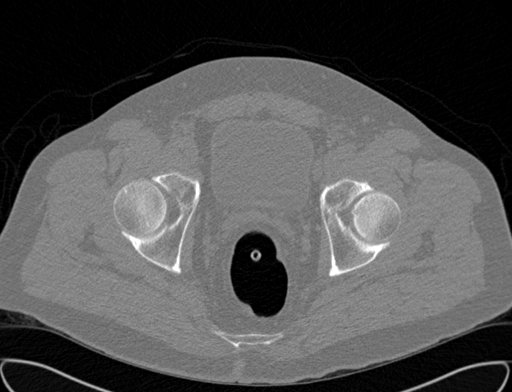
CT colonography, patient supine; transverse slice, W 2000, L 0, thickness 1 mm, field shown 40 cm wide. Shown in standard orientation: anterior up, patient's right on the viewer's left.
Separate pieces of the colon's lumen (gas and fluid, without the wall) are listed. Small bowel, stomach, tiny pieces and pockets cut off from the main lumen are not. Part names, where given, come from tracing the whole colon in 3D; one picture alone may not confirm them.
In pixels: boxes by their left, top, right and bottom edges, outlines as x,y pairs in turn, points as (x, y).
Level: about 14 cm below the top of the iliac crests. The open lumen of the colon shows in one place.
Rectum, near the midline, at (l=231, t=234, r=286, b=316): 4.1 cm wide, gas-filled, no fluid.
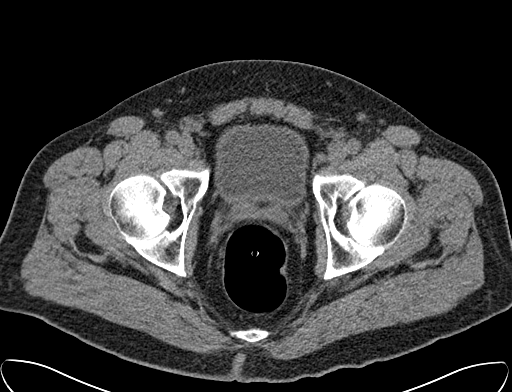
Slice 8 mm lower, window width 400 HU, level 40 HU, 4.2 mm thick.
One piece of colon lumen.
Rectum, near the midline, at (l=226, t=229, r=284, b=310): 4.1 cm wide, gas-filled, no fluid.
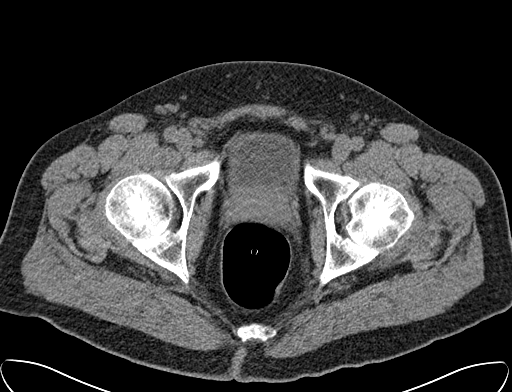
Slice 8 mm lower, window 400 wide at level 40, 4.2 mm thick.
The open lumen of the colon shows in one place.
Rectum, near the midline, at (l=224, t=226, r=288, b=306): 5.0 cm wide, no fluid.